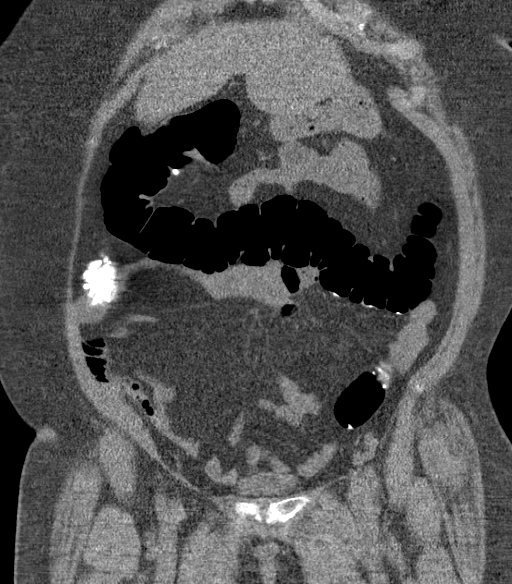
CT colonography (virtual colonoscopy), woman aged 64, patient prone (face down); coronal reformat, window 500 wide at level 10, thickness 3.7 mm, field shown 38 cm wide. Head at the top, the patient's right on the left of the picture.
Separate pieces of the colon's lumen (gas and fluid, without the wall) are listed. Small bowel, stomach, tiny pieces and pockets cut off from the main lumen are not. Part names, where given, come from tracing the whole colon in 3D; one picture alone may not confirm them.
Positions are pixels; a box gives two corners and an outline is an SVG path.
7 separate pieces of colon lumen.
Cecum, on the patient's right, at x1=85 y1=263 x2=111 y2=299: 1.7 cm wide, filled with fluid, contrast-tagged, about 870 HU. Transverse colon, on the patient's right, at outline M221 101H228L238 114L228 152L210 159L195 144L180 149L178 154L183 159L176 167L163 163L167 170L163 173L164 184L151 194H136L144 202L142 213L150 211L133 237L126 240L112 232L106 222L103 187L115 165V147L133 127L146 141L160 130L171 131L180 118Z: 3.6 cm wide, filled with gas. Transverse colon, across the midline, at outline M281 196L294 200V211L302 202L315 205L352 236L349 251L363 246L365 260L373 265L376 256L384 258L389 272L396 270L397 257H409L407 244L431 254L423 298L402 312L388 307V295L382 306L367 303L365 294L354 301L355 286L346 294L324 286L321 273L330 267H320L322 256L313 265L312 250L306 264L286 262L285 242L276 257L268 245L261 264L245 262L242 247L232 262L226 259L223 268L211 271L186 265L184 255L180 262L152 257L137 245L159 209H182L192 217L191 228L200 219L217 230L219 218L250 205L261 219L263 205Z: 3.4 cm wide, gas only. Sigmoid colon near the descending colon, on the patient's left, at outline M365 375H369L377 386L383 382L387 386L381 389L382 397L380 401L364 421L356 425L351 423L343 424L337 416V406L344 393Z: 2.4 cm wide, a little fluid, tagged bright, near 240 HU, fluid at x1=378 y1=384 x2=387 y2=389. Transverse colon, on the patient's left, at x1=411 y1=236 x2=431 y2=250: 0.5 cm wide, gas-filled, no fluid. Transverse colon, on the patient's left, at x1=416 y1=218 x2=432 y2=234: 1.0 cm wide, no fluid. Transverse colon, on the patient's left, at x1=423 y1=207 x2=436 y2=216: 0.6 cm wide, no fluid.